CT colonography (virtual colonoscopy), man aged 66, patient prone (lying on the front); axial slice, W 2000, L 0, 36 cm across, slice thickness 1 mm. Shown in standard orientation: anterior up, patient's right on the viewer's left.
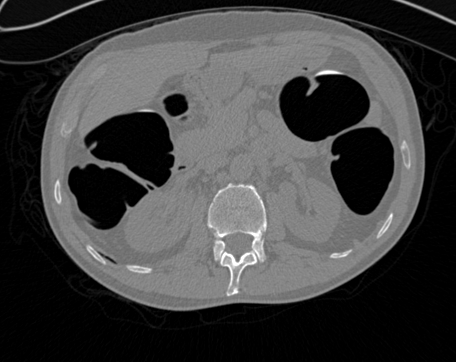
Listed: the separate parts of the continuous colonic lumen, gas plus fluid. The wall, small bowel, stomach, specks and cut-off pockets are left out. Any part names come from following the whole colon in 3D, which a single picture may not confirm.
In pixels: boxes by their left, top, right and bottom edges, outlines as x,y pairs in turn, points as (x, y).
The slice lies about 10 cm above the iliac crests. The open lumen of the colon shows in 5 places.
1. Hepatic flexure, on the patient's right: outline (89,164,103,170,116,170,147,191,133,205,125,200,125,210,121,217,108,228,94,225,96,221,80,209,69,185,71,170,74,167,82,170); 3.8 cm wide; no fluid.
2. Transverse colon running into the hepatic flexure, on the patient's right: outline (142,109,149,109,161,117,172,145,167,152,173,156,168,168,170,174,159,186,120,161,95,156,91,151,98,143,96,140,88,146,85,142,87,135,106,121); 4.4 cm wide; no fluid.
3. Transverse colon, on the patient's right: (l=164, t=94, r=187, b=115); 1.5 cm wide; gas only.
4. Transverse colon near the splenic flexure, on the patient's left: (l=280, t=71, r=368, b=140); 4.1 cm wide; a little fluid, tagged bright, near 920 HU, up to 5 mm deep, fluid at (l=317, t=71, r=331, b=76).
5. Descending colon near the splenic flexure, on the patient's left: (l=331, t=128, r=393, b=214); 4.3 cm wide; no fluid.